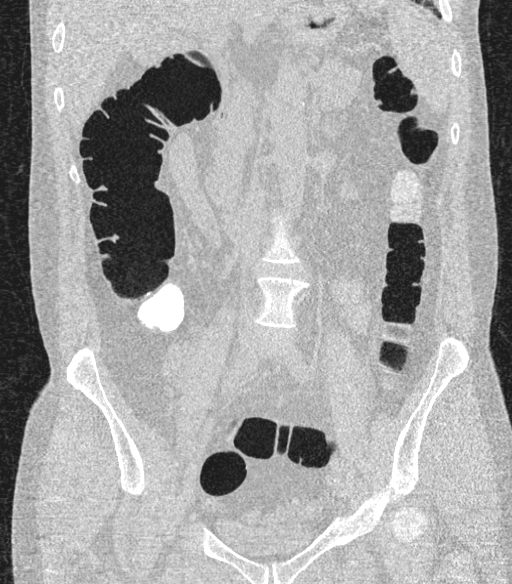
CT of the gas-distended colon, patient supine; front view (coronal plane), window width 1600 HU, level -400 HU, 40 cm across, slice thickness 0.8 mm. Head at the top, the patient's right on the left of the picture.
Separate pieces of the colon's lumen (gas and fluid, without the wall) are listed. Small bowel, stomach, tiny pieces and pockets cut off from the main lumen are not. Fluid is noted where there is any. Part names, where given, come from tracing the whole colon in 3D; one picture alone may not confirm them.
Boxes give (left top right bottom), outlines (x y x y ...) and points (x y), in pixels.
11 separate pieces of colon lumen.
Loop of colon, on the patient's right, at outline (176 54 211 69 220 97 215 109 209 103 204 117 179 125 141 103 160 123 145 116 144 121 168 136 148 133 162 144 152 183 168 199 174 244 166 277 141 296 128 296 104 273 103 259 112 258 99 244 115 244 120 236 96 236 92 204 108 205 93 195 108 187 89 185 83 163 93 157 81 155 80 143 90 138 83 129 94 112 110 117 104 100 116 100 118 91 129 90): 5.0 cm wide, almost all gas. Loop of colon, on the patient's right, at (139 283 184 331): 2.9 cm wide, filled with fluid, contrast-tagged, about 830 HU. Loop of colon, on the patient's right, at (200 452 245 495): 3.1 cm wide. Loop of colon, near the midline, at (234 418 275 458): 2.8 cm wide. Loop of colon, near the midline, at (278 426 288 451): 0.7 cm wide. Loop of colon, on the patient's left, at (288 427 331 466): 2.3 cm wide. Loop of colon, on the patient's left, at (373 56 416 112): 2.4 cm wide. Loop of colon, on the patient's left, at outline (384 342 387 344 396 344 396 350 401 347 405 350 402 352 404 356 401 356 399 358 401 363 403 360 404 361 401 363 395 363 396 362 394 361 393 364 395 366 393 366 391 363 388 362 388 360 384 358 384 361 382 360 382 351 384 349 381 348 384 345): 1.1 cm wide. Loop of colon, on the patient's left, at (382 223 424 323): 2.7 cm wide. Loop of colon, on the patient's left, at (391 171 420 221): 2.3 cm wide, fluid-filled, almost no gas, about 190 HU. Loop of colon, on the patient's left, at outline (407 118 414 119 413 122 415 125 411 128 412 130 430 130 436 133 435 136 437 139 435 147 423 162 412 162 409 159 410 157 407 156 402 149 399 126 402 121): 2.3 cm wide.